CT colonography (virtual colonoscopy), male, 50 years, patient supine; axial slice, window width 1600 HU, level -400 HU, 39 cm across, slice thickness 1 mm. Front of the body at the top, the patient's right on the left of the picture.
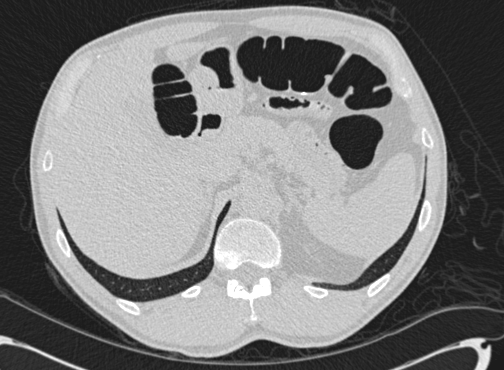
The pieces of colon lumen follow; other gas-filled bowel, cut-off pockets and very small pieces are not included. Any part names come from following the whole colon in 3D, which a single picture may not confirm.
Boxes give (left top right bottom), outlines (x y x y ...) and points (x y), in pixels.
Height: about 13 cm above the top of the iliac crests. 5 separate pieces of colon lumen.
Hepatic flexure, on the patient's right, at (153 64 183 83): 1.4 cm wide, gas-filled, no fluid. Hepatic flexure, on the patient's right, at (154 81 196 136): 2.6 cm wide, filled with gas. Transverse colon, on the patient's left, at (237 36 343 91): 3.5 cm wide, no fluid. Splenic flexure running into the transverse colon, on the patient's left, at outline (352 55 364 58 383 74 385 81 374 85 371 91 374 93 388 88 391 96 387 103 381 106 354 109 345 102 354 93 354 87 351 84 340 96 334 95 329 90 333 78): 2.3 cm wide, no fluid. Descending colon near the splenic flexure, on the patient's left, at (330 115 382 168): 3.4 cm wide, filled with gas.